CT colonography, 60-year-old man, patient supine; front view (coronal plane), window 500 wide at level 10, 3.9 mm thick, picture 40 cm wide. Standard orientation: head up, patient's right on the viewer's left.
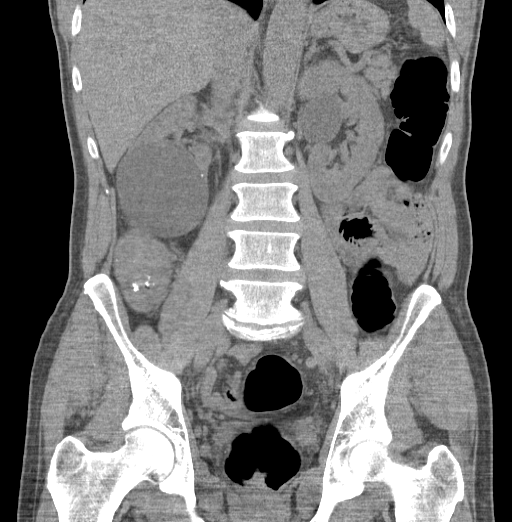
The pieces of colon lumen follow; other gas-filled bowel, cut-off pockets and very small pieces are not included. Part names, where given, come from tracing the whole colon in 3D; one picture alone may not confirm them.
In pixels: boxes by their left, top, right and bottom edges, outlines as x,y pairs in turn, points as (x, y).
The open lumen of the colon shows in 5 places.
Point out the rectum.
Near the midline, outline (260,430,264,431,259,435,268,433,282,439,296,454,298,464,295,472,276,488,274,487,278,482,272,480,270,482,272,485,268,482,274,471,272,467,275,465,267,465,268,469,262,469,263,463,256,460,251,466,252,471,249,468,242,468,243,471,239,472,242,475,236,480,228,473,227,465,233,458,236,440,245,435,256,435,256,431), 2.3 cm wide, no fluid.
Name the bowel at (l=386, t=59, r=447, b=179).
Descending colon near the left colic (splenic) flexure, 3.3 cm wide, filled with gas.
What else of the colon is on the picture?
Ascending colon, on the patient's right, (l=113, t=230, r=184, b=310), 4.5 cm wide, fluid-filled, almost no gas, not tagged, about 70 HU.
Rectosigmoid region, near the midline, (l=247, t=356, r=301, b=409), 3.5 cm wide, no fluid.
Sigmoid-descending junction, on the patient's left, (l=352, t=277, r=394, b=328), 2.8 cm wide, gas-filled, no fluid.